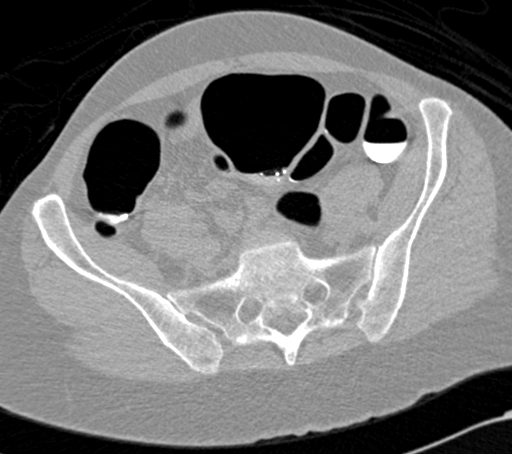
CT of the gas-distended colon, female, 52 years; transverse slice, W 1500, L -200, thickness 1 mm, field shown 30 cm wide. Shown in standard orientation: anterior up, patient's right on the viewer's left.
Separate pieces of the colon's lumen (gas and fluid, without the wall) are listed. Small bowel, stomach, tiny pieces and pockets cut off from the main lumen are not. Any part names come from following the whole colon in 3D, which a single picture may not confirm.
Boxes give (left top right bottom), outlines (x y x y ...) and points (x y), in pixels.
Patient supine (face up): fluid settles along the back wall.
Height: about 5 cm below the iliac crests. The open lumen of the colon shows in 7 places.
| Part | Side | Place | Width | Content |
| --- | --- | --- | --- | --- |
| loop of colon | on the patient's right | (84 120 159 221) | 4.0 cm | under 5% fluid, contrast-tagged, about 780 HU, up to 6 mm deep, fluid at (103 211 127 221) |
| loop of colon | on the patient's right | (96 223 114 234) | 0.6 cm | filled with gas |
| loop of colon | across the midline | (201 74 324 179) | 5.5 cm | under 5% fluid, up to 5 mm deep, fluid at (242 172 257 179) |
| loop of colon | near the midline | (278 193 319 224) | 1.7 cm | filled with gas |
| loop of colon | on the patient's left | outline (322 135 331 147 332 152 330 157 317 171 311 175 301 179 293 178 291 175 299 162) | 1.2 cm | gas only |
| loop of colon | on the patient's left | (326 93 364 142) | 2.0 cm | filled with gas |
| loop of colon | on the patient's left | (364 96 406 162) | 2.4 cm | 40% of it is fluid, contrast-tagged, about 1240 HU, up to 14 mm deep, fluid at (364 139 406 162) |